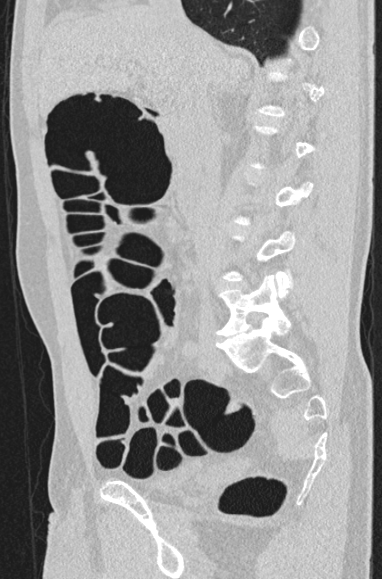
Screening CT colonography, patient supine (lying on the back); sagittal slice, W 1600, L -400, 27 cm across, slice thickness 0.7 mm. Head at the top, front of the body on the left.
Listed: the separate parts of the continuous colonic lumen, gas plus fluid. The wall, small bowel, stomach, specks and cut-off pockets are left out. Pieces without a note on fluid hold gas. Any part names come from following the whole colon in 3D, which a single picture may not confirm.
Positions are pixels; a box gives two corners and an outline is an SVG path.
The plane lies 3 cm right of the midline. Colon lumen: 11 pieces.
1. Hepatic flexure running into the ascending colon: x1=45 y1=93 x2=170 y2=204; 4.6 cm wide.
2. Transverse colon near the hepatic flexure: x1=52 y1=171 x2=98 y2=198; 1.8 cm wide.
3. Transverse colon: x1=64 y1=200 x2=99 y2=212; 0.8 cm wide.
4. Transverse colon: x1=67 y1=215 x2=103 y2=232; 1.2 cm wide.
5. Transverse colon: x1=74 y1=233 x2=103 y2=246; 0.8 cm wide.
6. Cecum near the ascending colon: x1=98 y1=293 x2=159 y2=370; 3.1 cm wide.
7. Upper cecum or lowest ascending colon: x1=109 y1=259 x2=152 y2=288; 1.6 cm wide.
8. Ascending colon near the cecum: x1=117 y1=233 x2=161 y2=265; 1.8 cm wide.
9. Ascending colon: x1=132 y1=208 x2=152 y2=221; 0.9 cm wide.
10. Sigmoid colon: outline M193 380L225 389L228 401L224 415L237 412L244 406L250 410L253 429L241 446L231 451H217L189 423L184 412V390L186 384Z; 2.8 cm wide.
11. Rectum: x1=219 y1=477 x2=285 y2=515; 2.6 cm wide.